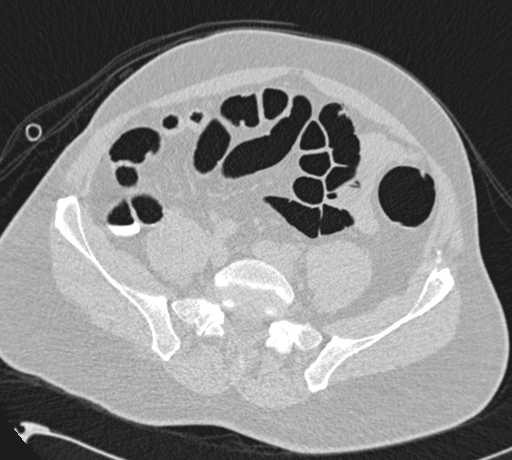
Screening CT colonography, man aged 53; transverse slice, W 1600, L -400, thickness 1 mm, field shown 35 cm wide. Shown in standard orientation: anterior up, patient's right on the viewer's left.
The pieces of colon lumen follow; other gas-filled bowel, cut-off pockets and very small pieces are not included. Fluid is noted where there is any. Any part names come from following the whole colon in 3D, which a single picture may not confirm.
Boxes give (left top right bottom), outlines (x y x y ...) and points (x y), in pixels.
Position: supine (face up), as the fluid layers on the back side.
Height: about 4 cm below the top of the iliac crests. The open lumen of the colon shows in 3 places.
Cecum, on the patient's right, at (108 202 134 235): 1.6 cm wide, about 40% fluid, tagged bright, near 590 HU, up to 9 mm deep, fluid at (108 223 134 235). Cecum, on the patient's right, at (132 197 161 222): 1.5 cm wide. Sigmoid-descending junction, on the patient's left, at (379 167 434 225): 3.4 cm wide.